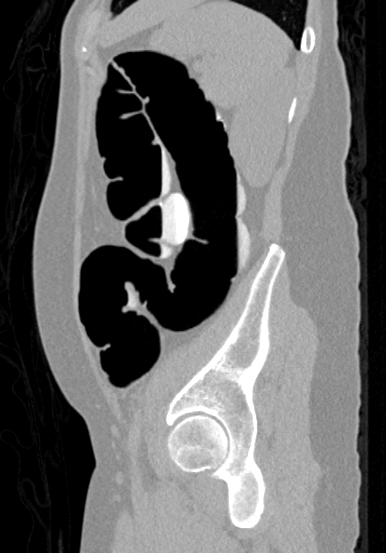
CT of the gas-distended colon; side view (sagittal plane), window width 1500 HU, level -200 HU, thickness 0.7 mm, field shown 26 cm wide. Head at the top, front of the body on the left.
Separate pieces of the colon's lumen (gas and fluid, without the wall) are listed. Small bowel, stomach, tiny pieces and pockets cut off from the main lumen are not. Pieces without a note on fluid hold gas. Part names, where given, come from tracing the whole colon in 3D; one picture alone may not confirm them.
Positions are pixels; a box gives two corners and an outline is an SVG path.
Position: supine (lying on the back), as the fluid layers on the back side.
The plane lies 8 cm left of the midline. 3 separate pieces of colon lumen.
1. Stretch from the sigmoid colon to the descending colon: outline M128 52H154L179 62L211 104L240 177L245 205L239 216L250 241L245 264L229 279L220 304L187 329L162 326L133 282H123L135 307L122 305L120 311L147 319L157 331L159 352L146 372L118 386L101 363L100 352L110 343L94 344L81 321L83 263L103 245L124 247L160 266L173 293L171 272L185 242L209 243L194 234L176 161L146 111L149 96L137 92L114 60Z; 4.0 cm wide; about 5% fluid, tagged bright, near 270 HU, up to 11 mm deep, fluid at x1=234 y1=173 x2=250 y2=270 and x1=125 y1=293 x2=135 y2=307.
2. Splenic flexure running into the transverse colon: outline M109 65L131 87L115 91L134 95L141 104L139 110L126 111L118 117L126 120L143 115L153 135L150 144L164 151L169 191L181 195L152 197L124 219L113 215L107 199L110 183L124 177L107 175L106 158L101 156L96 131L98 102L108 79Z; 3.4 cm wide; 5% of it is fluid, tagged (440 HU), fluid at x1=159 y1=151 x2=181 y2=196.
3. Transverse colon: x1=126 y1=203 x2=189 y2=256; 2.9 cm wide; 55% of it is fluid, contrast-tagged, about 670 HU, up to 22 mm deep, fluid at x1=158 y1=203 x2=189 y2=256.